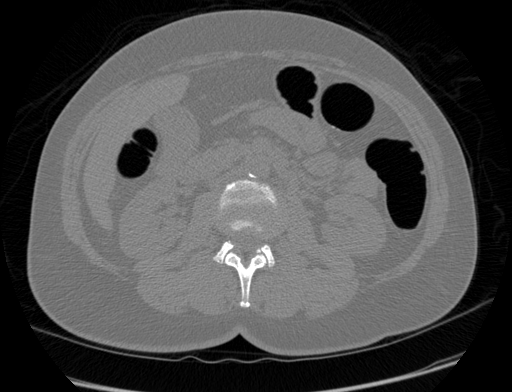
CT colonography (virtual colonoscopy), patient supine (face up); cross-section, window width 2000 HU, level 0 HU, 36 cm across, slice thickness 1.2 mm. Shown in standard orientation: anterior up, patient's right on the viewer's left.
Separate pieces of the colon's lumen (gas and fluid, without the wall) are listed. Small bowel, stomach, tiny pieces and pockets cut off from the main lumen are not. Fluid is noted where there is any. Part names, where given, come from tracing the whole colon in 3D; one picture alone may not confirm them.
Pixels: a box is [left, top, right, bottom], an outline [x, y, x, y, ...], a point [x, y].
The slice lies about 7 cm above the iliac crests. The open lumen of the colon shows in 3 places.
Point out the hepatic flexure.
On the patient's right, outline [143, 129, 153, 134, 156, 143, 154, 150, 147, 147, 145, 148, 151, 155, 146, 156, 148, 163, 142, 173, 136, 176, 124, 175, 120, 172, 118, 167, 120, 153, 124, 145, 130, 144, 131, 142, 135, 144, 139, 142, 134, 138, 134, 134, 138, 130], 2.0 cm wide.
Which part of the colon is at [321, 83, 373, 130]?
Transverse colon, 3.1 cm wide.
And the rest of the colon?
Descending colon, on the patient's left, outline [381, 139, 408, 142, 411, 145, 409, 151, 416, 152, 422, 163, 419, 173, 424, 176, 425, 193, 420, 216, 413, 227, 401, 227, 395, 223, 388, 209, 387, 184, 367, 162, 367, 149], 2.8 cm wide.